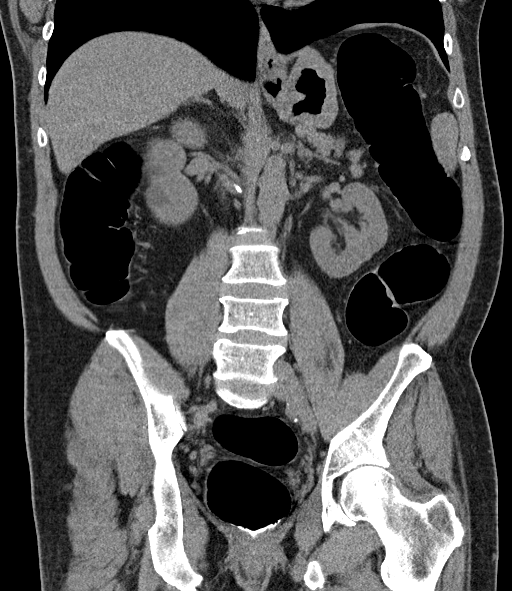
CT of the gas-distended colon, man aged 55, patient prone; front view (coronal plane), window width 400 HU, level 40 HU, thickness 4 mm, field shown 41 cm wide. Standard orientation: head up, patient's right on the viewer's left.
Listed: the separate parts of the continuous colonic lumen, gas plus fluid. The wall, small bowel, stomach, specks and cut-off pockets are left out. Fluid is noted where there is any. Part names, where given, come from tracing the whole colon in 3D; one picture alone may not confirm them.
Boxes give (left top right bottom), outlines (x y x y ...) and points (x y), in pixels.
The open lumen of the colon shows in 7 places.
1. Ascending colon near the right colic (hepatic) flexure, on the patient's right: (61 169 132 302); 4.4 cm wide.
2. Right colic (hepatic) flexure running into the ascending colon, on the patient's right: outline (113 148 126 150 134 159 136 170 135 180 132 183 130 181 128 183 129 187 125 193 83 164 90 157 100 154 110 167 122 177 123 174 121 171 106 155 106 152); 1.5 cm wide.
3. Rectum, near the midline: (209 463 289 525); 4.4 cm wide; gas, with bright residue at its wall.
4. Sigmoid colon near the rectum, across the midline: (215 417 296 463); 3.6 cm wide.
5. Descending colon near the left colic (splenic) flexure, on the patient's left: outline (364 35 385 39 412 62 412 80 403 75 397 79 401 88 409 85 415 92 435 163 454 186 459 201 458 226 447 238 435 237 416 224 382 177 379 169 383 162 371 150 375 143 360 131 345 103 338 80 340 49 347 40); 4.9 cm wide.
6. Descending colon near the sigmoid colon, on the patient's left: (347 275 405 342); 3.6 cm wide.
7. Descending colon, on the patient's left: (382 246 447 300); 4.1 cm wide.